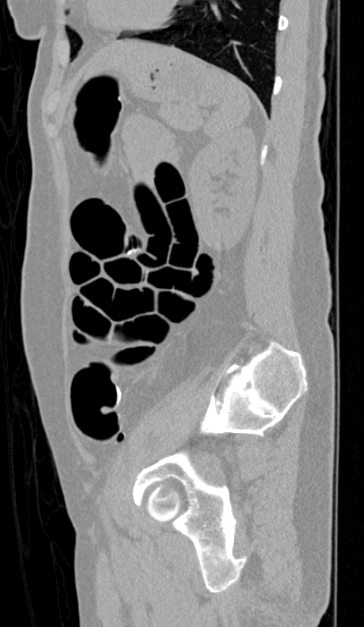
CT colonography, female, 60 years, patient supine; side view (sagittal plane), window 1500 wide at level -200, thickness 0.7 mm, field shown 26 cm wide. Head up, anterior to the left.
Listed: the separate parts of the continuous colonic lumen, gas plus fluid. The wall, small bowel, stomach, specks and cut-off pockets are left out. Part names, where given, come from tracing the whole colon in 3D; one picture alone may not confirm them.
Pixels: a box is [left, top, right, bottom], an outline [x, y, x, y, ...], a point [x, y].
The plane lies 6 cm left of the midline. The open lumen of the colon shows in 3 places.
1. Transverse colon: [71, 198, 124, 259]; 3.4 cm wide; gas-filled, no fluid.
2. Sigmoid colon: [71, 363, 118, 439]; 2.8 cm wide; gas, with bright residue at its wall.
3. Splenic flexure running into the transverse colon: [74, 77, 120, 159]; 2.9 cm wide; gas-filled, no fluid.